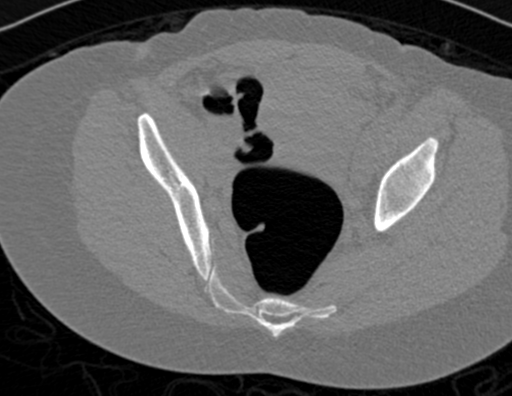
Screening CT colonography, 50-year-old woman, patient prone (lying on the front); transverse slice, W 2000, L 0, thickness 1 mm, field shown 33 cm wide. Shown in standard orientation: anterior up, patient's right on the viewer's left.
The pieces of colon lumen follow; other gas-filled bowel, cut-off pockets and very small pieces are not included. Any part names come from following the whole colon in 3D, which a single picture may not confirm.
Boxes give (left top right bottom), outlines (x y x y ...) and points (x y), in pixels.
The slice lies about 9 cm below the iliac crests. The open lumen of the colon shows in one place.
1. Upper rectum or lowest sigmoid colon: (232 168 342 294); 5.0 cm wide; no fluid.